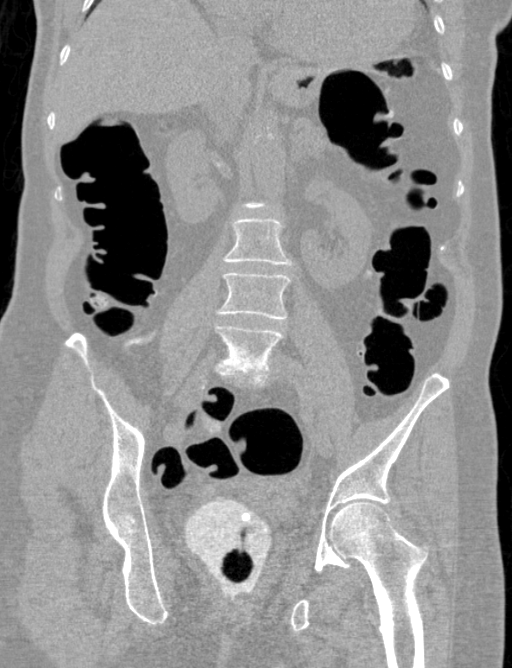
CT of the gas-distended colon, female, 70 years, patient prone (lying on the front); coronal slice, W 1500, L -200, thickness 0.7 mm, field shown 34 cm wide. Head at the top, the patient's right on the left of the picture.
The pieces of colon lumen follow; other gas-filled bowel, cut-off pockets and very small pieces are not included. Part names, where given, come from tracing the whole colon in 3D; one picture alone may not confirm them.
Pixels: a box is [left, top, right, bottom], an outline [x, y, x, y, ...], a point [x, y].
The open lumen of the colon shows in 10 places.
1. Right colic (hepatic) flexure running into the ascending colon, on the patient's right: outline [125, 125, 134, 132, 147, 160, 142, 173, 156, 184, 166, 230, 166, 249, 158, 277, 141, 272, 131, 274, 134, 279, 150, 282, 153, 292, 144, 299, 146, 304, 122, 302, 92, 286, 87, 272, 89, 257, 102, 265, 104, 261, 97, 254, 108, 252, 94, 247, 99, 243, 94, 240, 94, 231, 103, 230, 105, 225, 92, 226, 85, 220, 84, 210, 103, 210, 107, 205, 79, 200, 77, 185, 93, 183, 96, 178, 88, 171, 70, 177, 63, 169, 61, 157, 62, 147, 75, 141, 88, 127]; 4.2 cm wide; gas only.
2. Ascending colon, on the patient's right: [95, 308, 131, 335]; 1.6 cm wide; gas-filled, no fluid.
3. Rectum: [184, 500, 256, 552]; 3.4 cm wide; filled with fluid, contrast-tagged, about 310 HU.
4. Rectum: [224, 552, 250, 580]; 1.5 cm wide; gas-filled; some tagged residue lies along the wall.
5. Sigmoid colon, near the midline: [230, 409, 301, 474]; 3.7 cm wide; filled with gas.
6. Descending colon near the left colic (splenic) flexure, on the patient's left: outline [348, 71, 360, 72, 369, 78, 383, 98, 387, 112, 376, 111, 372, 122, 385, 122, 388, 129, 396, 123, 402, 128, 399, 135, 388, 135, 377, 146, 395, 159, 391, 164, 374, 167, 359, 162, 346, 147, 329, 137, 320, 114, 323, 84, 327, 77]; 3.8 cm wide; filled with gas.
7. Junction of the sigmoid and descending colon, on the patient's left: [365, 317, 413, 393]; 2.7 cm wide; filled with gas.
8. Descending colon, on the patient's left: outline [411, 227, 423, 228, 428, 236, 429, 255, 423, 269, 426, 274, 422, 290, 416, 296, 396, 299, 405, 311, 394, 315, 386, 309, 381, 292, 381, 279, 385, 272, 376, 270, 373, 259, 379, 250, 389, 252, 392, 249, 391, 238, 397, 230]; 2.7 cm wide; filled with gas.
9. Transverse colon, on the patient's left: [408, 193, 422, 205]; 0.7 cm wide; gas-filled, no fluid.
10. Transverse colon near the left colic (splenic) flexure, on the patient's left: [413, 171, 435, 183]; 0.9 cm wide; gas-filled, no fluid.